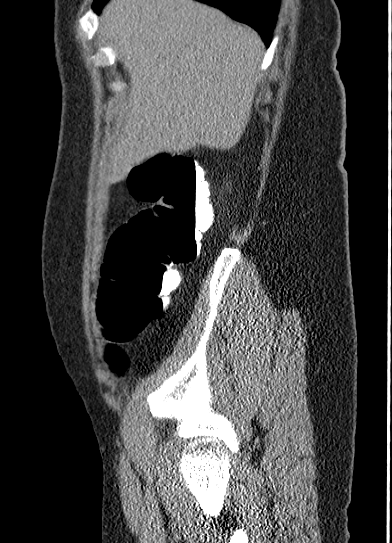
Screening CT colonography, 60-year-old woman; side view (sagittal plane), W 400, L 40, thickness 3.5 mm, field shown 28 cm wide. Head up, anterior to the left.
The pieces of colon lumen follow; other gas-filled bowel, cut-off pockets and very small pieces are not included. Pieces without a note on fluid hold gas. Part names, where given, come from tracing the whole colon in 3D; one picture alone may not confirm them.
In pixels: boxes by their left, top, right and bottom edges, outlines as x,y pairs in turn, points as (x, y).
Position: supine (face up), as the fluid layers on the back side.
The plane lies 10 cm right of the midline. Colon lumen: 3 pieces.
Stretch from the hepatic flexure to the cecum-ascending junction at outline (159,157,197,162,209,184,212,222,201,233,198,254,176,262,166,252,168,261,158,263,172,263,168,265,170,270,179,277,159,312,140,330,105,326,98,315,98,301,110,299,99,296,101,281,116,285,122,282,102,274,111,238,142,212,163,220,156,206,171,212,181,210,168,203,163,193,155,199,143,199,133,195,129,187,134,168): 3.8 cm wide, about 15% fluid, contrast-tagged, about 780 HU, up to 15 mm deep, fluid at (l=193, t=162, r=213, b=254) and (l=155, t=266, r=179, b=307). Cecum near the ascending colon at (l=105, t=332, r=129, b=339): 0.4 cm wide. Cecum at (l=108, t=349, r=123, b=368): 0.8 cm wide.